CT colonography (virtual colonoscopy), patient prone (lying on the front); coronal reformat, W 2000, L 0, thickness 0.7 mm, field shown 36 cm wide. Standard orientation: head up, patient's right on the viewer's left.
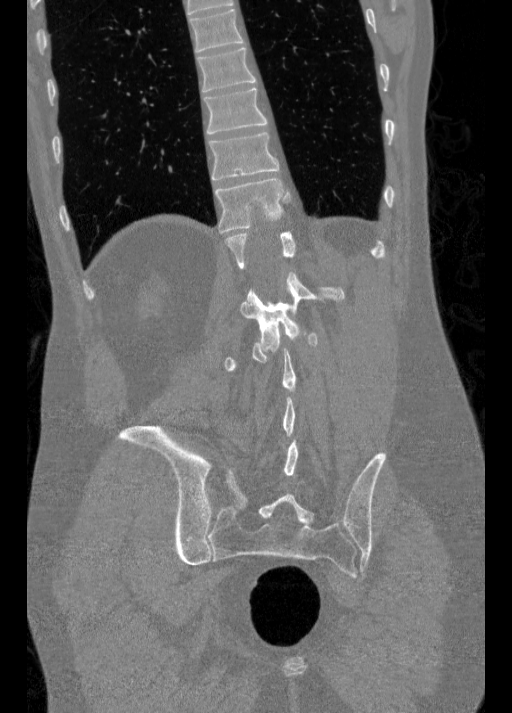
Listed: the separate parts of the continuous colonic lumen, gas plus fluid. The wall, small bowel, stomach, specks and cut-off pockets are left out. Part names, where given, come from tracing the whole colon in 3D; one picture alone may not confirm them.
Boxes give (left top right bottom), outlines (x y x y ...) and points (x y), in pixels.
One piece of colon lumen.
1. Rectum near the sigmoid colon: (250 566 319 645); 4.7 cm wide; gas only.